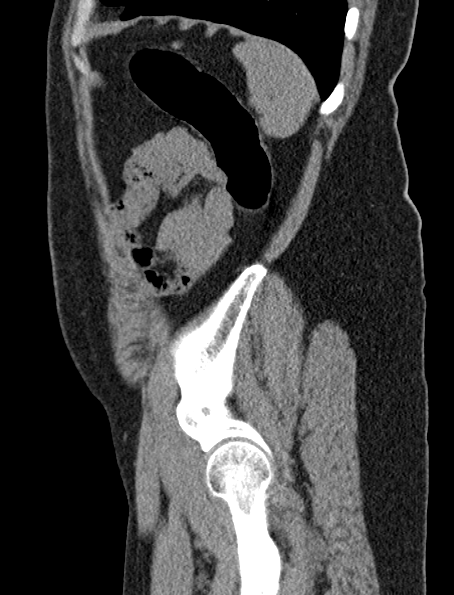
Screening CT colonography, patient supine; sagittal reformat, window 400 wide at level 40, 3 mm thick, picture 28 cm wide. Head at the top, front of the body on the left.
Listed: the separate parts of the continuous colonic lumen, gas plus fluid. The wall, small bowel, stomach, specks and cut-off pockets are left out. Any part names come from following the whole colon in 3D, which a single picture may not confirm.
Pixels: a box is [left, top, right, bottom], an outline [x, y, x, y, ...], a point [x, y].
The plane lies 10 cm left of the midline. One piece of colon lumen.
| Part | Place | Width | Content |
| --- | --- | --- | --- |
| descending colon near the left colic (splenic) flexure | outline [145, 53, 175, 56, 198, 74, 215, 80, 250, 118, 269, 172, 268, 187, 257, 204, 243, 203, 230, 191, 230, 176, 220, 166, 213, 142, 192, 122, 162, 107, 137, 82, 133, 63] | 3.0 cm | gas only |